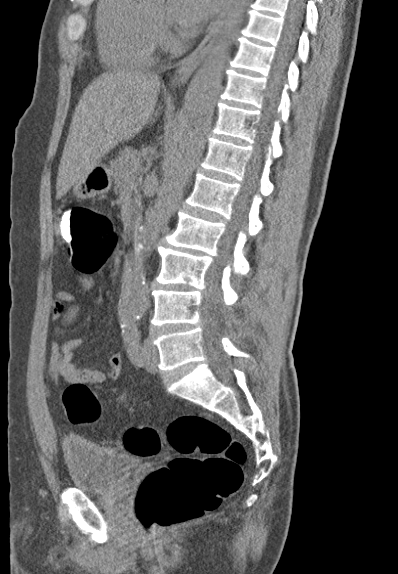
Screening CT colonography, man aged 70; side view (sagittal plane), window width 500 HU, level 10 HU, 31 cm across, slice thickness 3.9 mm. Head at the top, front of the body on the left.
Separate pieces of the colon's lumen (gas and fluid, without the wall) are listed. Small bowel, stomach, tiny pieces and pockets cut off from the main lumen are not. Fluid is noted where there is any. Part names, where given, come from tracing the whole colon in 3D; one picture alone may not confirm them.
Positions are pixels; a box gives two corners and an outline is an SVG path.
The fluid lies against the anterior wall of the bowel, so the patient is prone (lying on the front).
The plane lies in the midline. The open lumen of the colon shows in 6 places.
1. Transverse colon: outline M76 209L89 211L109 223L108 227L98 231L103 245L111 235L115 239L105 259L92 271H83L73 264L74 257L82 255L83 252L74 248L72 242L62 233L61 222L64 215Z; 2.8 cm wide; fluid fills about 15%, contrast-tagged, about 2010 HU, up to 10 mm deep, fluid at x1=61 y1=211 x2=73 y2=241.
2. Sigmoid colon: outline M74 385H81L88 390L98 405L99 411L96 414L95 411L91 412L85 415L82 419H76L73 417V422L68 414L63 396L65 391Z; 2.2 cm wide.
3. Sigmoid colon: x1=124 y1=429 x2=159 y2=454; 1.9 cm wide.
4. Rectum: x1=137 y1=459 x2=242 y2=524; 3.9 cm wide.
5. Rectosigmoid region: x1=169 y1=417 x2=229 y2=452; 2.3 cm wide.
6. Rectosigmoid region: x1=227 y1=444 x2=244 y2=460; 1.0 cm wide.